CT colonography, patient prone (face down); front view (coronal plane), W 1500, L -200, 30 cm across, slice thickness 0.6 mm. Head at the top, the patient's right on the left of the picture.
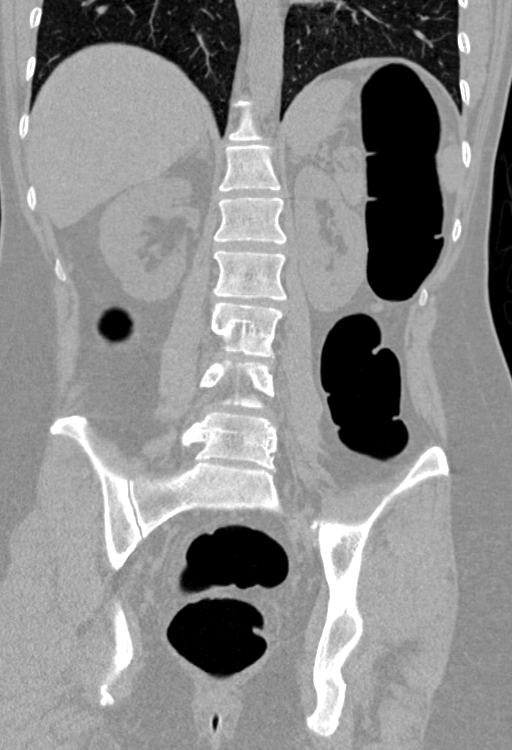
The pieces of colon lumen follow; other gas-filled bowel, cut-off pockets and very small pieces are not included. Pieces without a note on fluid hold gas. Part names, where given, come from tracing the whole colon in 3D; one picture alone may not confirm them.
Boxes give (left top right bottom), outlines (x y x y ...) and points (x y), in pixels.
The open lumen of the colon shows in 5 places.
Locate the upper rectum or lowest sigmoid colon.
Near the midline, (182 526 287 591), 3.3 cm wide.
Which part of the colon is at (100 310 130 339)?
Ascending colon, 1.6 cm wide.
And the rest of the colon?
Rectum, (167 600 265 674), 4.1 cm wide.
Descending colon near the sigmoid colon, on the patient's left, (321 314 407 458), 4.1 cm wide.
Descending colon running into the splenic flexure, on the patient's left, (362 64 442 300), 4.5 cm wide.